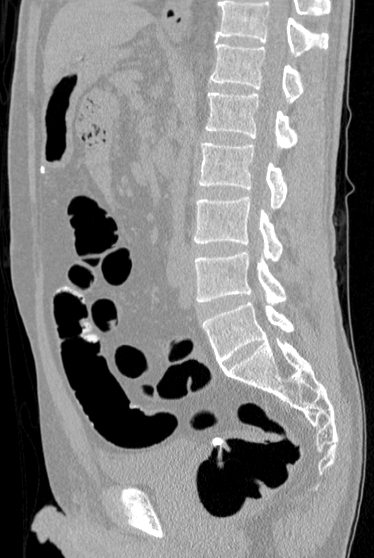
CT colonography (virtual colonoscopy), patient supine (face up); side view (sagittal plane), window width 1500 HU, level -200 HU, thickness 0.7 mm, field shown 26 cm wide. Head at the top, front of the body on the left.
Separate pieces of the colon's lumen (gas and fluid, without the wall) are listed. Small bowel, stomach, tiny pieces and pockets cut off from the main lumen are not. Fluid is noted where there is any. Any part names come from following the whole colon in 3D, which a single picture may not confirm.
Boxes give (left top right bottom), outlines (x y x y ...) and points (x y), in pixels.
The plane lies in the midline. 5 separate pieces of colon lumen.
1. Sigmoid colon: outline (62 293 76 297 85 306 86 317 77 321 81 328 77 336 88 343 98 342 95 354 105 360 109 373 129 401 128 408 138 409 148 417 168 413 176 419 175 427 164 439 146 447 122 447 95 428 69 382 62 359 66 338 60 337 54 312 54 298); 3.0 cm wide; gas-filled; some tagged residue lies along the wall.
2. Transverse colon: (68 197 117 254); 2.6 cm wide.
3. Upper rectum or lowest sigmoid colon: (193 413 214 428); 0.9 cm wide.
4. Rectum: outline (236 438 265 445 267 441 277 443 286 438 295 448 298 446 298 458 285 463 287 475 282 483 269 486 255 477 253 482 260 497 246 496 234 513 214 515 199 496 199 467 216 449 215 464 222 469 223 450 229 453 232 449 227 441); 3.2 cm wide.
5. Rectum near the sigmoid colon: outline (249 403 254 404 256 407 262 410 267 419 281 427 283 432 279 433 272 431 271 429 265 431 260 426 246 423 245 421 241 420 238 411 241 405); 1.4 cm wide.